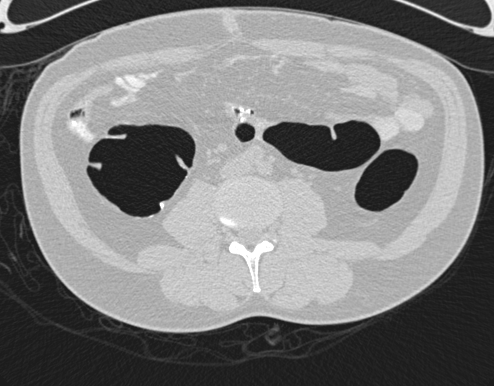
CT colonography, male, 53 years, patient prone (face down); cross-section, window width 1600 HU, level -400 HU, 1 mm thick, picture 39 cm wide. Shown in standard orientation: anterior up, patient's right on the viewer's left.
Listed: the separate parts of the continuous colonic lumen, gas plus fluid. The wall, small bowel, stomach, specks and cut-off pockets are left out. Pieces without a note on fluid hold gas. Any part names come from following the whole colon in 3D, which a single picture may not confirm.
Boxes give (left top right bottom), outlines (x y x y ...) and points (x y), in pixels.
The slice lies about 3 cm above the top of the iliac crests. The open lumen of the colon shows in 3 places.
Ascending colon, on the patient's right, at (87 125 194 216): 5.6 cm wide. Sigmoid colon, on the patient's left, at (263 121 379 170): 3.1 cm wide. Descending colon, on the patient's left, at (355 150 417 210): 3.5 cm wide.